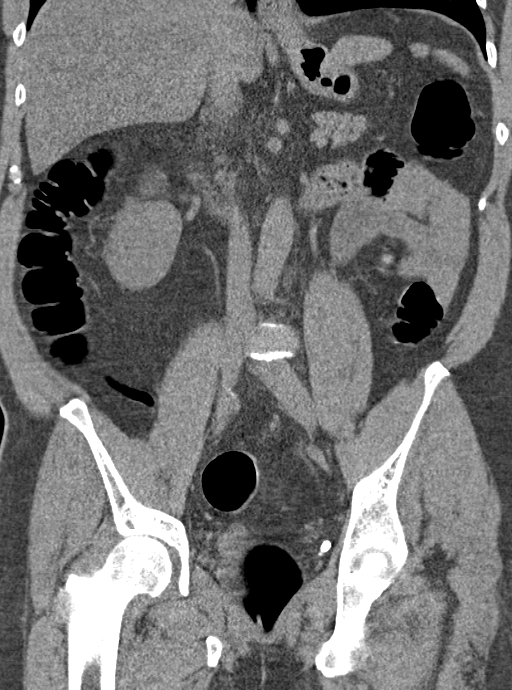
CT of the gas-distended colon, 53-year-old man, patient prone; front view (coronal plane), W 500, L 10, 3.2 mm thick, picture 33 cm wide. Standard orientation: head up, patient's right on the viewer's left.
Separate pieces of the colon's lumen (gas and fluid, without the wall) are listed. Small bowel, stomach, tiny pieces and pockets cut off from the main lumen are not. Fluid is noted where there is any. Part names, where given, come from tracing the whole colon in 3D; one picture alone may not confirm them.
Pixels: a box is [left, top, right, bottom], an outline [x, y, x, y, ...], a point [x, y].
Colon lumen: 9 pieces.
1. Ascending colon, on the patient's right: [19, 235, 79, 302]; 2.0 cm wide.
2. Ascending colon near the hepatic flexure, on the patient's right: outline [36, 201, 38, 201, 42, 206, 47, 207, 59, 219, 62, 224, 59, 228, 49, 229, 41, 225, 31, 226, 28, 223, 29, 215, 32, 212, 39, 214, 43, 211, 41, 208, 35, 205]; 1.1 cm wide.
3. Ascending colon, on the patient's right: [34, 304, 81, 332]; 1.6 cm wide.
4. Hepatic flexure running into the ascending colon, on the patient's right: outline [64, 162, 71, 162, 75, 170, 79, 169, 79, 165, 83, 166, 90, 176, 99, 183, 99, 188, 92, 200, 89, 201, 86, 196, 81, 197, 81, 203, 84, 206, 81, 211, 76, 211, 70, 206, 63, 210, 50, 200, 40, 198, 37, 194, 39, 192, 47, 199, 52, 199, 42, 189, 46, 183, 55, 189, 62, 189, 60, 183, 52, 179, 51, 173, 56, 166]; 1.8 cm wide.
5. Upper cecum or lowest ascending colon, on the patient's right: [56, 337, 81, 353]; 0.9 cm wide.
6. Sigmoid colon, near the midline: [203, 452, 253, 509]; 3.0 cm wide.
7. Rectum, near the midline: outline [266, 550, 274, 552, 276, 550, 289, 559, 296, 572, 293, 578, 297, 579, 298, 583, 267, 626, 264, 624, 263, 613, 260, 609, 262, 605, 258, 597, 262, 584, 258, 580, 260, 578, 254, 577, 252, 572, 254, 569, 255, 572, 257, 571, 252, 562, 255, 557]; 2.3 cm wide.
8. Descending colon, on the patient's left: outline [419, 283, 426, 285, 430, 290, 434, 301, 441, 310, 441, 314, 439, 317, 436, 314, 432, 318, 434, 325, 430, 325, 422, 336, 414, 340, 412, 338, 404, 340, 394, 331, 394, 328, 404, 328, 403, 324, 410, 327, 413, 323, 409, 318, 401, 316, 398, 312, 399, 309, 405, 310, 407, 308, 403, 299, 410, 288]; 1.9 cm wide.
9. Descending colon running into the left colic (splenic) flexure, on the patient's left: [412, 83, 473, 155]; 3.3 cm wide.